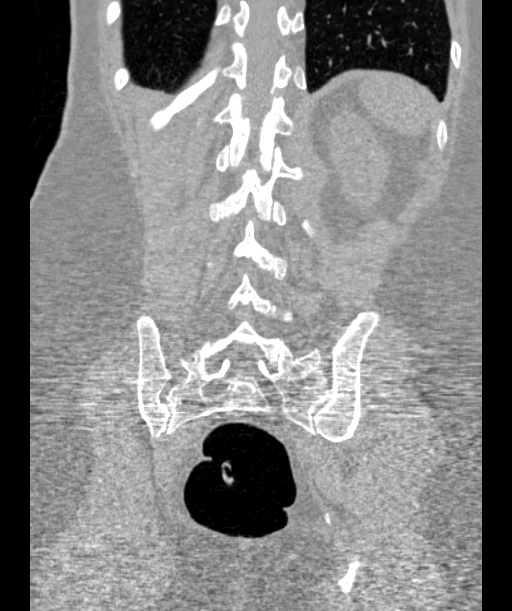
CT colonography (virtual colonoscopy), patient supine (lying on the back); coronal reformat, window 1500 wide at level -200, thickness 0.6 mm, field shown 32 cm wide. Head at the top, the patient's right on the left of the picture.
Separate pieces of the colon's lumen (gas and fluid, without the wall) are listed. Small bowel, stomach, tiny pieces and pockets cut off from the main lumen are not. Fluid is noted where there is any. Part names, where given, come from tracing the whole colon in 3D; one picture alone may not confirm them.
In pixels: boxes by their left, top, right and bottom edges, outlines as x,y pairs in turn, points as (x, y).
One piece of colon lumen.
1. Rectum, near the midline: (l=185, t=423, r=295, b=536); 5.4 cm wide.